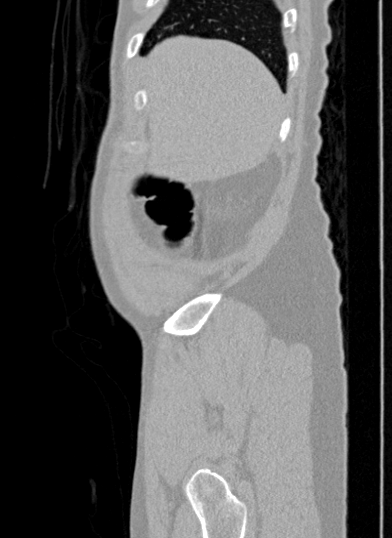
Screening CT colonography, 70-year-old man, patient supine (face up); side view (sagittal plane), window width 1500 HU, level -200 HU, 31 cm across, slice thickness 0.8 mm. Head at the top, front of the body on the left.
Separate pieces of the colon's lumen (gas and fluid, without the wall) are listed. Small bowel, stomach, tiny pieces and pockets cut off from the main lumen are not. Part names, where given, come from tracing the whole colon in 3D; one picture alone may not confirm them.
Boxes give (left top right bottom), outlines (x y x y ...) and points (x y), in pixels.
The plane lies 11 cm right of the midline. The open lumen of the colon shows in one place.
1. Loop of colon: outline (149 176 166 179 169 183 181 183 183 189 190 194 193 202 188 211 191 213 190 229 178 240 169 240 165 236 168 225 158 223 146 211 146 203 157 196 153 194 147 197 135 191 139 181); 2.8 cm wide; gas only.